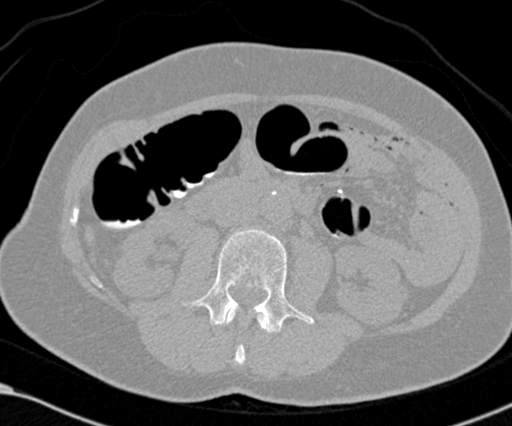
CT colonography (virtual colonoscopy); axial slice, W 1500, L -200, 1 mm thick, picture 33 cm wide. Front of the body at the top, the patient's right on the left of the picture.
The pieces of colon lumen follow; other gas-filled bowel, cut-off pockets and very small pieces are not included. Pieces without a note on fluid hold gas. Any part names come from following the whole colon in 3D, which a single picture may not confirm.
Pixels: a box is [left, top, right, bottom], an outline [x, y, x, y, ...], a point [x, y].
Position: supine, as the fluid layers on the posterior side.
The slice lies about 5 cm above the iliac crests. The open lumen of the colon shows in 4 places.
1. Transverse colon running into the hepatic flexure, on the patient's right: outline [207, 111, 227, 111, 240, 125, 236, 143, 217, 163, 213, 174, 204, 173, 201, 183, 193, 187, 187, 187, 186, 178, 181, 176, 179, 181, 186, 191, 181, 197, 171, 195, 170, 188, 167, 191, 161, 186, 161, 192, 169, 199, 166, 204, 161, 204, 150, 188, 145, 201, 153, 210, 141, 223, 122, 228, 103, 224, 93, 202, 94, 177, 101, 162, 117, 153, 117, 163, 135, 171, 136, 166, 125, 151, 128, 146, 143, 162, 145, 157, 136, 145, 138, 141, 144, 146, 148, 134]; 3.8 cm wide; 5% of it is fluid, tagged (460 HU), up to 7 mm deep, fluid at [186, 181, 201, 187], [171, 188, 186, 197] and [102, 218, 143, 228].
2. Transverse colon, on the patient's left: outline [283, 105, 297, 109, 309, 127, 307, 133, 290, 144, 289, 155, 294, 156, 309, 140, 333, 137, 339, 139, 346, 149, 345, 159, 338, 167, 328, 170, 327, 174, 293, 175, 261, 156, 256, 142, 259, 123, 265, 114]; 2.5 cm wide; about 5% fluid, tagged (230 HU), up to 4 mm deep, fluid at [284, 170, 325, 176].
3. Descending colon, on the patient's left: [323, 198, 352, 234]; 1.8 cm wide.
4. Descending colon, on the patient's left: [359, 207, 369, 229]; 0.6 cm wide.